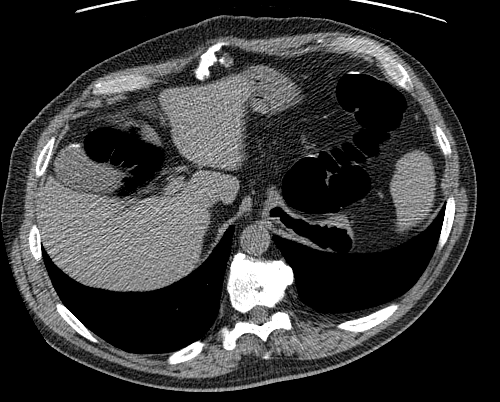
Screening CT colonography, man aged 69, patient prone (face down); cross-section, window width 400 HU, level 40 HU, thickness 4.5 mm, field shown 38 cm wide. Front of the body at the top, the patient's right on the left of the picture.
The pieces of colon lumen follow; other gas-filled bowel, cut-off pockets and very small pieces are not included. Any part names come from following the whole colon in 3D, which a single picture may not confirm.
Boxes give (left top right bottom), outlines (x y x y ...) and points (x y), in pixels.
Level: about 17 cm above the top of the iliac crests. 5 separate pieces of colon lumen.
Transverse colon, on the patient's right, at outline (99 130 114 131 129 138 138 148 143 147 152 151 155 160 151 160 147 166 143 167 141 166 143 164 141 161 124 164 127 160 124 158 117 163 112 162 112 157 118 146 116 144 107 158 95 158 90 154 86 142 89 135): 2.0 cm wide, no fluid. Descending colon near the left colic (splenic) flexure, on the patient's left, at outline (304 158 311 159 323 170 324 192 328 197 331 195 331 182 351 170 363 173 368 186 363 194 344 204 338 197 338 209 335 211 312 212 294 207 284 196 283 181 289 171): 3.2 cm wide, gas only. Left colic (splenic) flexure, on the patient's left, at (322 155 335 167): 0.5 cm wide, gas only. Left colic (splenic) flexure, on the patient's left, at (337 75 404 128): 2.9 cm wide, no fluid. Left colic (splenic) flexure, on the patient's left, at (356 138 373 151): 0.8 cm wide, no fluid.